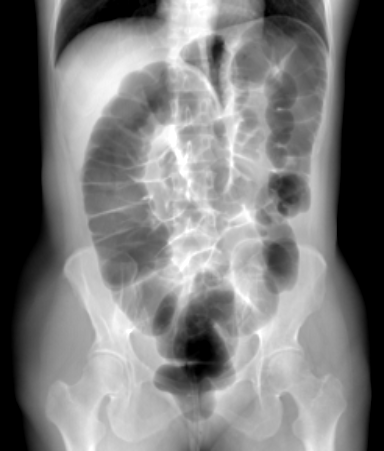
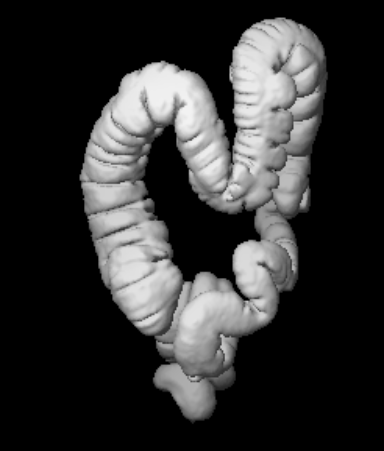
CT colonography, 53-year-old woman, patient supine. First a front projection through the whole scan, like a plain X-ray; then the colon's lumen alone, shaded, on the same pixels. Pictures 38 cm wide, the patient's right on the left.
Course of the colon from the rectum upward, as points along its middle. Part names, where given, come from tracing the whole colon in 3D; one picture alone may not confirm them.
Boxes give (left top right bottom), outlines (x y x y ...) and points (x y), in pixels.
Rectum: (192 413), (186 384), (206 364), (199 347).
Rectosigmoid region: (199 347), (178 329), (202 308).
Sigmoid colon: (202 308), (220 295), (216 332), (213 365), (195 343), (213 313), (248 319), (263 292), (250 260), (265 255).
Sigmoid-descending junction: (265 255), (279 279), (283 256), (281 246).
Descending colon: (281 246), (270 215), (285 187), (292 206), (289 180), (294 146), (298 111), (304 76), (303 66).
Splenic flexure: (303 66), (276 45), (258 59).
Transverse colon: (258 59), (259 90), (264 127), (256 166), (237 193), (210 176), (203 142), (195 105).
Hepatic flexure: (195 105), (162 91), (141 110).
Ascending colon: (141 110), (118 137), (110 170), (118 204), (128 231).
Cecum-ascending junction: (128 231), (135 261).
Cecum: (135 261), (149 292).
The colon measures 157 cm along its middle. Lumen volume: 2,660 mL gas, 70 mL fluid. Most fluid lies in the ascending colon (30 mL). Widest in the cecum-ascending junction, 4.9 cm. The splenic flexure is 20 cm and the hepatic flexure 15 cm above the iliac crests.